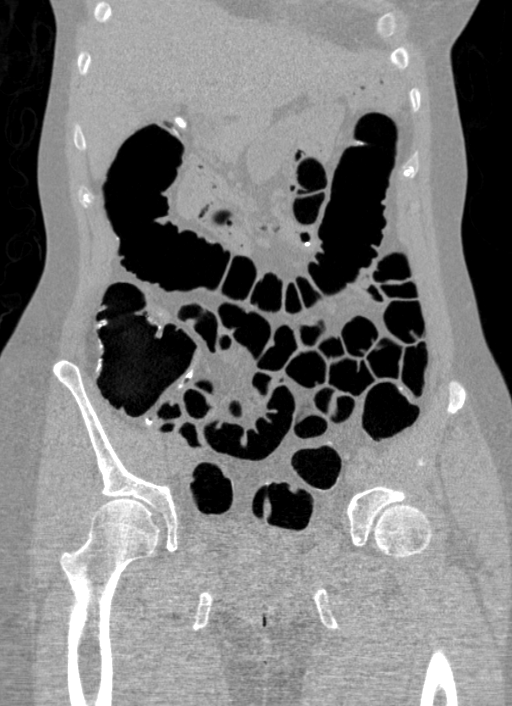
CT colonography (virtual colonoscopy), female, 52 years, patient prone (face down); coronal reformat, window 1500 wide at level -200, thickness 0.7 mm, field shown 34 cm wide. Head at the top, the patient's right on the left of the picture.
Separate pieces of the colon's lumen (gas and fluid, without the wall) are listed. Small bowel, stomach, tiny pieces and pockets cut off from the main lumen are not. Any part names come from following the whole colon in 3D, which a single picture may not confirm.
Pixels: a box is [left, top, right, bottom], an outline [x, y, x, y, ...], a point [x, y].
11 separate pieces of colon lumen.
1. Cecum, on the patient's right: outline [117, 283, 133, 285, 142, 295, 142, 309, 129, 315, 144, 316, 145, 322, 156, 328, 154, 339, 160, 339, 164, 328, 171, 324, 175, 332, 180, 329, 195, 345, 183, 372, 160, 391, 146, 410, 134, 416, 123, 405, 113, 405, 98, 384, 105, 351, 99, 332, 102, 327, 112, 328, 113, 323, 103, 323, 97, 316, 109, 307, 103, 303, 104, 296]; 4.4 cm wide; gas-filled; some tagged residue lies along the wall.
2. Transverse colon near the hepatic flexure, on the patient's right: outline [152, 124, 182, 146, 175, 176, 159, 193, 166, 199, 166, 214, 152, 220, 161, 226, 170, 223, 178, 234, 192, 232, 198, 239, 218, 244, 223, 252, 228, 252, 222, 275, 213, 288, 167, 290, 159, 282, 138, 277, 121, 262, 125, 256, 120, 254, 121, 239, 106, 209, 104, 185, 121, 146]; 3.9 cm wide; gas-filled, no fluid.
3. Sigmoid colon, on the patient's right: [191, 463, 231, 512]; 2.3 cm wide; no fluid.
4. Transverse colon, near the midline: [223, 256, 255, 298]; 1.7 cm wide; filled with gas.
5. Transverse colon, near the midline: [251, 274, 281, 310]; 1.7 cm wide; no fluid.
6. Sigmoid colon, near the midline: [253, 483, 311, 528]; 2.2 cm wide; gas only.
7. Transverse colon, near the midline: [286, 284, 300, 312]; 0.9 cm wide; gas-filled, no fluid.
8. Sigmoid colon, on the patient's left: [293, 446, 340, 488]; 2.4 cm wide; gas-filled, no fluid.
9. Transverse colon, on the patient's left: [297, 278, 317, 306]; 0.9 cm wide; gas only.
10. Transverse colon near the splenic flexure, on the patient's left: outline [370, 113, 389, 118, 395, 128, 393, 164, 384, 197, 379, 201, 385, 223, 380, 229, 379, 243, 369, 245, 376, 254, 369, 264, 360, 266, 352, 281, 327, 293, 316, 283, 309, 265, 318, 265, 316, 256, 325, 253, 319, 229, 331, 200, 335, 171, 347, 149, 368, 144, 356, 138, 355, 132, 360, 119]; 3.8 cm wide; gas only.
11. Junction of the sigmoid and descending colon, on the patient's left: [363, 383, 418, 438]; 2.9 cm wide; gas-filled, no fluid.